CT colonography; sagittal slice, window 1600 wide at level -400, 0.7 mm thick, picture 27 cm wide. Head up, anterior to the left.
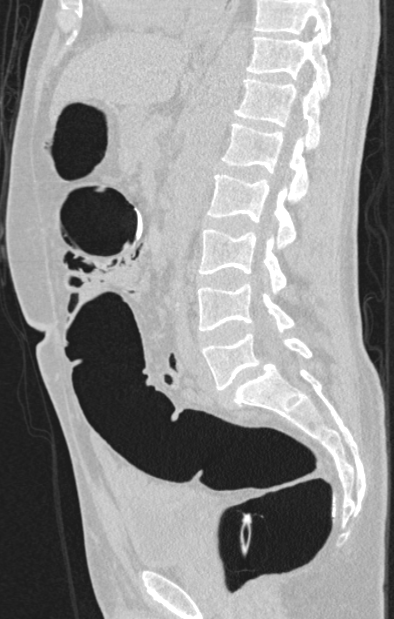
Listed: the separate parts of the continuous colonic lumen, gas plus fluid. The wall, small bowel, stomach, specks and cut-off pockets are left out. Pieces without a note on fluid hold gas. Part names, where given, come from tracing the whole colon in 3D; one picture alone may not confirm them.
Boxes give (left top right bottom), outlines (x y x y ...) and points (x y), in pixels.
Position: supine (lying on the back), as the fluid layers on the back side.
The plane lies in the midline. The open lumen of the colon shows in 4 places.
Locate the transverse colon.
(52 103 106 179), 3.6 cm wide; (61 187 141 255), 4.2 cm wide, a little fluid, contrast-tagged, about 820 HU, up to 5 mm deep, fluid at (135 211 141 236).
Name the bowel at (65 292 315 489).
Sigmoid colon near the rectum, 4.8 cm wide.
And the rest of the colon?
Rectum, outline (313 479 322 479 336 493 337 523 330 525 320 548 306 563 287 571 260 573 230 590 219 539 225 511) (less an island that is not lumen, at outline (242 511 250 512 252 514 253 520 251 543 247 555 245 557 241 555 238 542)), 5.1 cm wide, a little fluid, about 150 HU, up to 5 mm deep, fluid at (330 487 337 523).